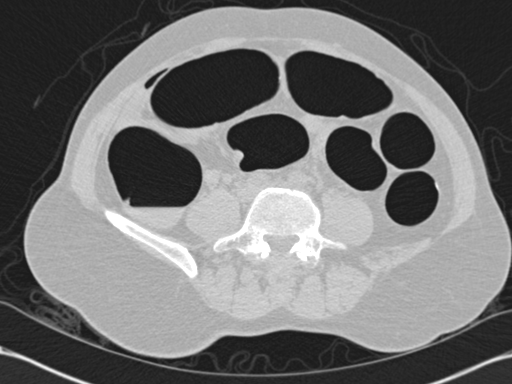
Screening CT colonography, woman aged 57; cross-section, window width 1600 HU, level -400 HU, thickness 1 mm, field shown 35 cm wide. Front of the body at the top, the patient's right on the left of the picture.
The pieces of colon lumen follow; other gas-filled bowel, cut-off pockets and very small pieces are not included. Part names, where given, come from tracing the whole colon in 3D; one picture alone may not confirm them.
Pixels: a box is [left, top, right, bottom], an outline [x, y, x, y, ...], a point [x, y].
The fluid lies against the back wall of the bowel, so the patient is supine.
Height: about 1 cm below the iliac crests. The open lumen of the colon shows in 7 places.
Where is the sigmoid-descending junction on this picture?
On the patient's left, [386, 172, 437, 224], 3.3 cm wide, filled with gas.
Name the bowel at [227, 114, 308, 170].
Sigmoid colon, 3.6 cm wide, gas only.
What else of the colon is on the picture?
Ascending colon, on the patient's right, [108, 127, 201, 228], 5.0 cm wide, about 15% fluid, untagged (50 HU), up to 16 mm deep, fluid at [134, 205, 186, 228].
Ascending colon, on the patient's right, [151, 49, 277, 127], 4.5 cm wide, no fluid.
Transverse colon, on the patient's left, [286, 51, 391, 117], 4.0 cm wide, gas-filled, no fluid.
Sigmoid colon, on the patient's left, [326, 127, 386, 189], 3.1 cm wide, gas only.
Transverse colon, on the patient's left, [380, 113, 433, 168], 3.5 cm wide, gas only.
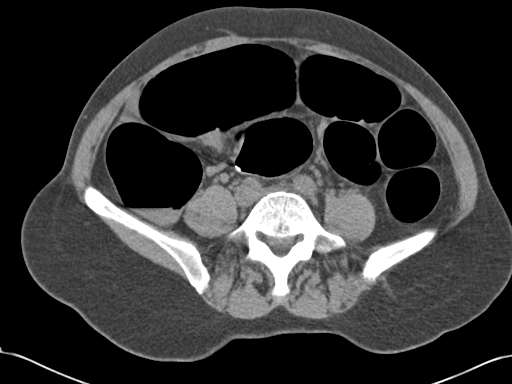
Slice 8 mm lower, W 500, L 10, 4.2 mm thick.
7 separate pieces of colon lumen.
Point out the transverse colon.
On the patient's left, [302, 56, 399, 120], 3.8 cm wide, filled with gas; on the patient's left, [379, 111, 434, 167], 3.5 cm wide, filled with gas.
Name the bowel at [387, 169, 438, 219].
Sigmoid-descending junction, 3.2 cm wide, gas only.
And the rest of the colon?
Ascending colon, on the patient's right, [107, 124, 200, 225], 4.9 cm wide, fluid fills about 10%, not tagged, about 40 HU, up to 14 mm deep, fluid at [137, 206, 176, 225].
Ascending colon, on the patient's right, [141, 45, 293, 134], 5.0 cm wide, gas only.
Sigmoid colon, near the midline, [236, 119, 311, 175], 3.6 cm wide, gas-filled, no fluid.
Sigmoid colon, on the patient's left, [324, 122, 377, 182], 3.1 cm wide, filled with gas.
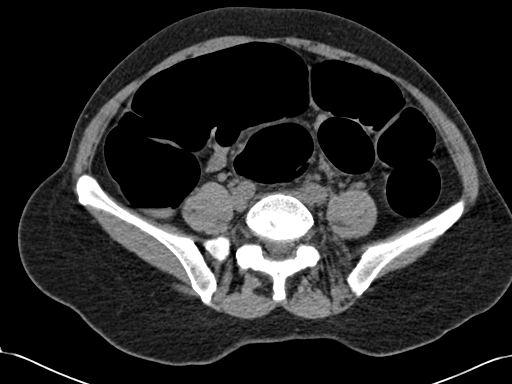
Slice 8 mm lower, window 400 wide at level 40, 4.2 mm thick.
The open lumen of the colon shows in 7 places.
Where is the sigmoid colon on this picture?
Near the midline, [235, 125, 311, 181], 3.5 cm wide, filled with gas; on the patient's left, [319, 119, 372, 172], 2.9 cm wide, gas only.
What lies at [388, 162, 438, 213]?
Sigmoid-descending junction, 3.1 cm wide, gas only.
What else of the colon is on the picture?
Ascending colon, on the patient's right, [106, 128, 198, 206], 4.2 cm wide, gas only.
Ascending colon, on the patient's right, outline [252, 43, 279, 46, 300, 60, 305, 72, 305, 95, 299, 109, 243, 126, 227, 144, 218, 141, 219, 127, 214, 124, 203, 142, 193, 148, 123, 121, 128, 114, 151, 121, 133, 107, 138, 91, 151, 78, 183, 62], 5.4 cm wide, gas-filled, no fluid.
Transverse colon, on the patient's left, [314, 62, 401, 128], 3.4 cm wide, gas only.
Transverse colon, on the patient's left, [378, 109, 433, 165], 2.8 cm wide, no fluid.